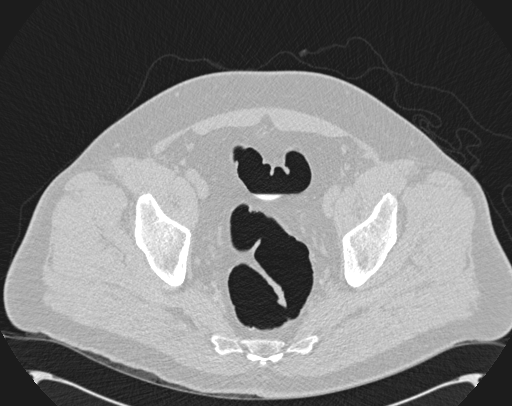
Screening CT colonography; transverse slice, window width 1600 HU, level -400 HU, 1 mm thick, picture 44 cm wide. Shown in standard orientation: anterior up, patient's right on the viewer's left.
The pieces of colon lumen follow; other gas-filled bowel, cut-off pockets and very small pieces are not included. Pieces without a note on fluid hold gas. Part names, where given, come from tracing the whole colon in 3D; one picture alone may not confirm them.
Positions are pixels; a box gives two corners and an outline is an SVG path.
Position: supine, as the fluid layers on the posterior side.
Level: about 12 cm below the top of the iliac crests. Colon lumen: 2 pieces.
Stretch from the rectum to the sigmoid colon, near the midline, at outline M241 205L249 213H262L275 221L308 251L312 271L309 292L297 315L287 316L277 326L259 328L244 324L231 299L230 274L235 267L245 265L272 288L276 302L287 307L281 285L255 258L261 238L246 249H238L232 241L231 217Z: 3.8 cm wide. Sigmoid colon, near the midline, at outline M239 147L243 150L251 148L258 153L261 163L269 165L270 176L274 174L276 167L288 175L290 169L285 165L286 155L292 151L300 154L310 172L307 186L298 192H283L272 199L257 197L239 176V162L234 158V150Z: 2.3 cm wide, 5% of it is fluid, contrast-tagged, about 390 HU, up to 6 mm deep, fluid at x1=254 y1=193 x2=282 y2=199.
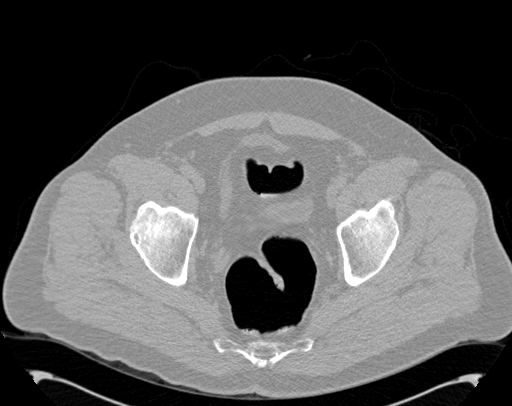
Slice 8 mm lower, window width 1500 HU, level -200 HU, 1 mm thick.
The open lumen of the colon shows in 2 places.
Rectum near the sigmoid colon, near the midline, at x1=226 y1=238 x2=315 y2=332: 4.3 cm wide. Sigmoid colon, near the midline, at x1=247 y1=160 x2=302 y2=195: 2.1 cm wide.
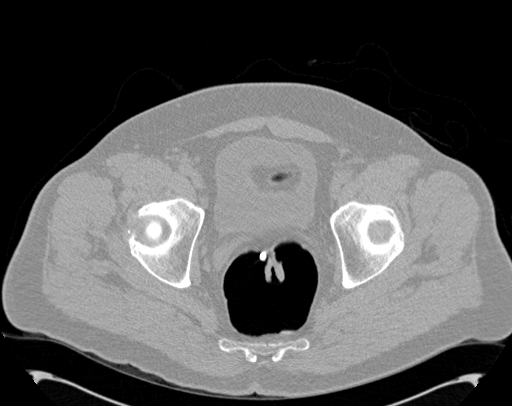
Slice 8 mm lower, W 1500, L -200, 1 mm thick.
The open lumen of the colon shows in one place.
Rectum near the sigmoid colon, near the midline, at x1=224 y1=243 x2=317 y2=335: 4.7 cm wide, gas-filled; some tagged residue lies along the wall.